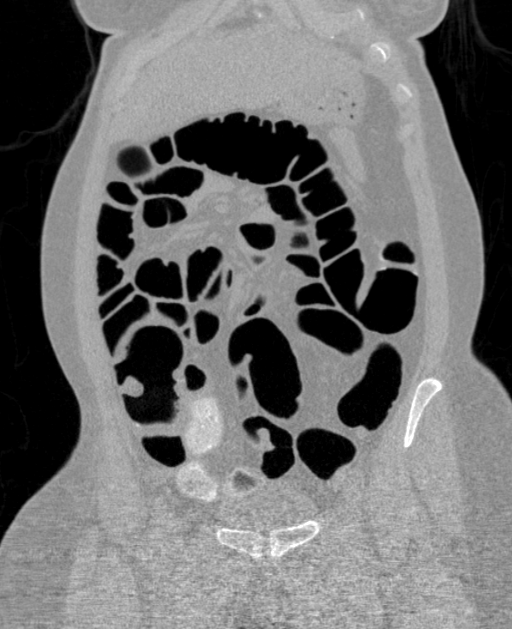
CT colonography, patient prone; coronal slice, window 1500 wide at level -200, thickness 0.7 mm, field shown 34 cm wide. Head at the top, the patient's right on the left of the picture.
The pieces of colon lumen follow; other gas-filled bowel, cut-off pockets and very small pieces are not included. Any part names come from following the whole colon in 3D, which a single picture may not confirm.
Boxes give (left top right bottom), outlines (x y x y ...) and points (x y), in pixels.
The open lumen of the colon shows in 12 places.
1. Cecum, on the patient's right: (116 327 181 421); 3.3 cm wide; gas only.
2. Transverse colon, on the patient's right: (118 147 150 172); 1.4 cm wide; almost all gas.
3. Transverse colon, on the patient's right: (151 138 172 163); 1.2 cm wide; filled with gas.
4. Transverse colon, across the midline: (175 113 325 184); 3.5 cm wide; filled with gas.
5. Sigmoid colon, near the midline: outline (254 319 271 322 287 341 294 357 300 388 294 398 295 409 287 417 278 416 260 404 250 370 253 355 245 352 239 361 231 360 229 349 233 333); 3.1 cm wide; gas only.
6. Sigmoid colon, on the patient's left: (298 429 354 478); 2.6 cm wide; gas only.
7. Sigmoid colon, on the patient's left: (299 309 361 352); 2.2 cm wide; gas only.
8. Transverse colon, on the patient's left: outline (325 169 331 176 330 181 335 183 345 200 342 204 332 207 319 215 314 215 303 201 312 190 308 189 307 191 301 192 300 186 303 182); 1.9 cm wide; filled with gas.
9. Transverse colon, on the patient's left: outline (343 208 348 208 351 213 353 221 348 229 354 232 354 239 342 251 323 260 320 249 329 240 326 237 319 239 316 227 317 222); 1.8 cm wide; gas only.
10. Transverse colon, on the patient's left: outline (354 249 357 249 362 265 353 302 356 312 366 300 378 272 393 268 416 277 412 314 399 330 387 333 372 330 348 312 333 293 324 270); 3.2 cm wide; no fluid.
11. Sigmoid-descending junction, on the patient's left: outline (386 345 395 351 400 361 396 396 390 401 390 406 376 427 369 429 360 423 349 426 339 415 341 399 364 378 373 353); 2.7 cm wide; gas-filled, no fluid.
12. Transverse colon, on the patient's left: (384 243 412 261); 1.2 cm wide; filled with gas.